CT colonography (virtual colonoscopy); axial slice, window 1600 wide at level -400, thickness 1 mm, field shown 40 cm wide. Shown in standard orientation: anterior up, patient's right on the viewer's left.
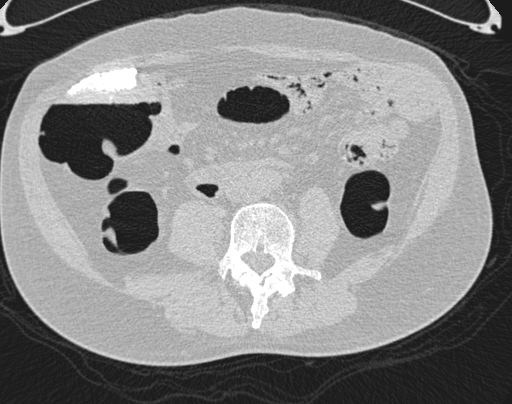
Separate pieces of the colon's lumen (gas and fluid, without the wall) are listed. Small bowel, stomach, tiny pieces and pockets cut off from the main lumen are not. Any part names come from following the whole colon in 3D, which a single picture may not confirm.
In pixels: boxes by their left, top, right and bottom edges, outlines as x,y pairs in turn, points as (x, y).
The fluid lies against the anterior wall of the bowel, so the patient is prone.
The slice lies about 1 cm above the iliac crests. 5 separate pieces of colon lumen.
Cecum near the ascending colon, on the patient's right, at outline (120,67,131,67,135,84,149,84,158,97,160,109,147,116,151,127,142,144,119,154,115,144,103,137,100,148,112,160,112,166,107,174,93,179,74,172,67,161,46,157,39,138,45,135,41,125,53,99,92,74): 5.2 cm wide, fluid fills about 30%, tagged (580 HU), up to 31 mm deep, fluid at (l=53, t=67, r=158, b=106). Ascending colon near the cecum, on the patient's right, at (l=102, t=192, r=157, b=252): 3.5 cm wide, no fluid. Cecum-ascending junction, on the patient's right, at (l=108, t=179, r=125, b=193): 0.9 cm wide, gas only. Transverse colon, near the midline, at (l=218, t=86, r=288, b=122): 2.6 cm wide, gas only. Descending colon near the sigmoid colon, on the patient's left, at (l=341, t=171, r=388, b=237): 2.6 cm wide, no fluid.